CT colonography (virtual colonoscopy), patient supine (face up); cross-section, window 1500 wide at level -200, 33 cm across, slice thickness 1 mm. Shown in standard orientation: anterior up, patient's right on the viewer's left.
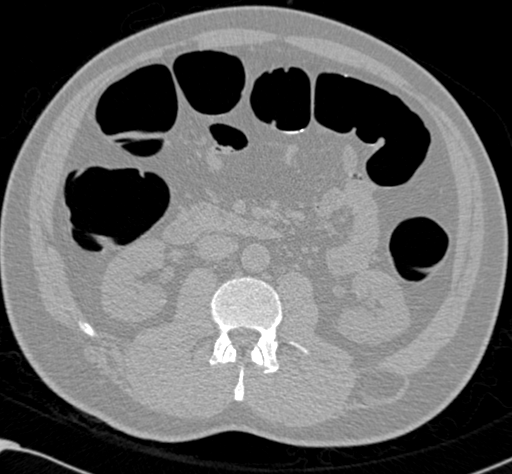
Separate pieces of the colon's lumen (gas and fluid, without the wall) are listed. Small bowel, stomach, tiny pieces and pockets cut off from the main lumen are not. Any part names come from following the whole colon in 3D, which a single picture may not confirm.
Boxes give (left top right bottom), outlines (x y x y ...) and points (x y), in pixels.
Level: about 8 cm above the top of the iliac crests. The open lumen of the colon shows in 7 places.
1. Ascending colon near the right colic (hepatic) flexure, on the patient's right: (65 167 168 250); 4.4 cm wide; gas only.
2. Transverse colon near the right colic (hepatic) flexure, on the patient's right: (96 65 176 134); 3.9 cm wide; gas-filled, no fluid.
3. Transverse colon running into the right colic (hepatic) flexure, on the patient's right: (118 139 161 155); 1.0 cm wide; gas only.
4. Transverse colon, near the midline: (173 51 244 113); 3.9 cm wide; filled with gas.
5. Transverse colon, on the patient's left: (250 68 309 134); 3.2 cm wide; under 5% fluid, tagged bright, near 360 HU, up to 5 mm deep, fluid at (284 128 302 134).
6. Transverse colon, on the patient's left: outline (325 73 379 88 397 97 420 119 429 134 429 143 423 159 407 180 381 185 370 177 367 162 386 143 383 136 366 142 357 135 355 126 341 132 317 120 316 83 318 76); 3.4 cm wide; gas only.
7. Descending colon, on the patient's left: (390 217 447 280); 3.2 cm wide; filled with gas.